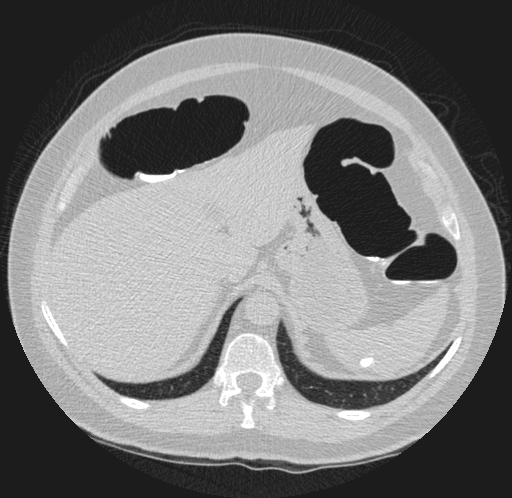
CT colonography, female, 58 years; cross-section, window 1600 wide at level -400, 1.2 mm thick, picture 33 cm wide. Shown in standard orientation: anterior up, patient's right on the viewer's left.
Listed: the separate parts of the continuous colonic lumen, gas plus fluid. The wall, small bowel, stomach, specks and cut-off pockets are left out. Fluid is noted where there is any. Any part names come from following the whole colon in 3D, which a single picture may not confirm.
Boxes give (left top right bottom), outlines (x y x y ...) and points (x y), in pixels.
Patient supine (face up): fluid settles along the posterior wall.
Height: about 16 cm above the top of the iliac crests. 3 separate pieces of colon lumen.
| Part | Side | Place | Width | Content |
| --- | --- | --- | --- | --- |
| colon | on the patient's right | (100 96 248 181) | 4.6 cm | fluid fills about 5%, tagged bright, near 1060 HU, fluid at (137 168 183 181) |
| colon | on the patient's left | outline (340 119 380 126 390 135 393 158 388 165 378 167 355 155 340 160 342 167 357 164 371 175 381 173 396 204 409 217 407 229 414 231 415 238 390 255 364 255 353 248 338 222 321 210 319 195 310 190 305 179 304 161 316 134) | 4.0 cm | gas-filled; some tagged residue lies along the wall |
| colon | on the patient's left | (386 234 456 284) | 2.5 cm | about 5% fluid, tagged (470 HU), up to 4 mm deep, fluid at (392 279 414 284) |